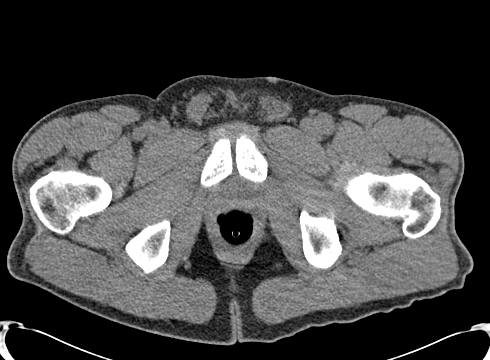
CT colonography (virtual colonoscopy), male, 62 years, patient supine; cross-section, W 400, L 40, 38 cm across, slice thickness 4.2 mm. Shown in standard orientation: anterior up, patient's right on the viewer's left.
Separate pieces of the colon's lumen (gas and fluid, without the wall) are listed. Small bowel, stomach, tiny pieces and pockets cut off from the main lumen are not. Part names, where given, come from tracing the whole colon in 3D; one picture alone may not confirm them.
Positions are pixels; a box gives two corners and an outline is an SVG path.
Height: about 18 cm below the top of the iliac crests. Colon lumen: one piece.
Rectum, near the midline, at x1=220 y1=214 x2=250 y2=239: 1.1 cm wide, gas only.